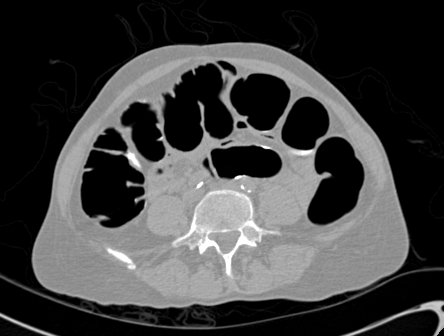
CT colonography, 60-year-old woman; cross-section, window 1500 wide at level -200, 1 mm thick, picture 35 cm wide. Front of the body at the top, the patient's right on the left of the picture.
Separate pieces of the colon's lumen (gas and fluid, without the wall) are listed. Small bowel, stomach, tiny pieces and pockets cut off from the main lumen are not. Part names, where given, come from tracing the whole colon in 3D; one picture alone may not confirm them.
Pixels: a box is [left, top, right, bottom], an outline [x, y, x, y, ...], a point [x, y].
Position: supine, as the fluid layers on the posterior side.
Height: at the iliac crests. The open lumen of the colon shows in 8 places.
1. Ascending colon, on the patient's right: [81, 150, 143, 226]; 3.5 cm wide; gas, with bright residue at its wall.
2. Ascending colon, on the patient's right: outline [107, 129, 113, 129, 119, 134, 126, 146, 125, 150, 94, 146, 100, 135, 107, 134, 105, 131]; 1.3 cm wide; gas only.
3. Transverse colon, on the patient's right: outline [134, 103, 146, 104, 148, 105, 147, 108, 154, 113, 156, 119, 154, 125, 160, 133, 160, 136, 155, 140, 160, 141, 164, 148, 162, 157, 157, 160, 149, 159, 139, 151, 132, 138, 132, 125, 122, 123, 123, 114]; 1.9 cm wide; gas-filled, no fluid.
4. Cecum, near the midline: [164, 64, 232, 150]; 2.8 cm wide; no fluid.
5. Sigmoid colon, near the midline: [211, 146, 281, 179]; 2.5 cm wide; gas-filled; some tagged residue lies along the wall.
6. Transverse colon, on the patient's left: [231, 74, 289, 129]; 3.6 cm wide; gas-filled, no fluid.
7. Transverse colon, on the patient's left: [282, 97, 328, 155]; 3.1 cm wide; fluid fills about 5%, tagged bright, near 390 HU, up to 8 mm deep, fluid at [288, 146, 312, 155].
8. Descending colon near the sigmoid colon, on the patient's left: [308, 137, 363, 223]; 3.0 cm wide; filled with gas.